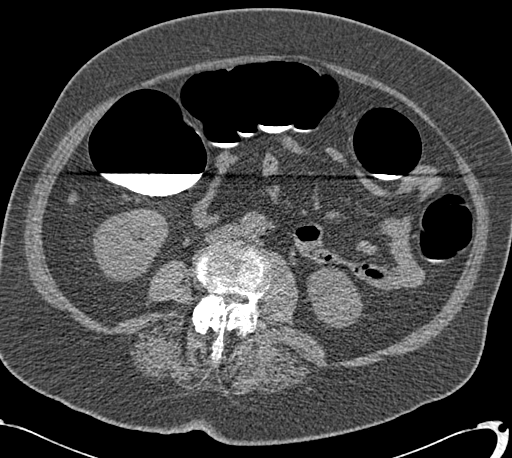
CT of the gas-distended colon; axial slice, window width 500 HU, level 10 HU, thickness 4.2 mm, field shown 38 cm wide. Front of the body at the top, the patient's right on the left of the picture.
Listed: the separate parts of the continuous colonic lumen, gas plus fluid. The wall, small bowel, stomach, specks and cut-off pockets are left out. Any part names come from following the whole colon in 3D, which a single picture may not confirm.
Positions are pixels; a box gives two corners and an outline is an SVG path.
Position: supine, as the fluid layers on the posterior side.
The slice lies about 2 cm above the top of the iliac crests. Colon lumen: 4 pieces.
1. Colonic loop, on the patient's right: x1=90 y1=90 x2=205 y2=195; 6.7 cm wide; 20% of it is fluid, tagged bright, near 860 HU, up to 19 mm deep, fluid at x1=101 y1=171 x2=200 y2=195.
2. Colonic loop, on the patient's left: x1=182 y1=62 x2=335 y2=146; 4.7 cm wide; a little fluid, contrast-tagged, about 980 HU, up to 7 mm deep, fluid at x1=259 y1=123 x2=292 y2=131 and x1=214 y1=141 x2=235 y2=146.
3. Colonic loop, on the patient's left: x1=354 y1=109 x2=420 y2=178; 4.5 cm wide; 5% of it is fluid, tagged (1200 HU), up to 5 mm deep, fluid at x1=374 y1=172 x2=401 y2=178.
4. Colonic loop, on the patient's left: x1=422 y1=203 x2=470 y2=261; 2.8 cm wide; gas only.